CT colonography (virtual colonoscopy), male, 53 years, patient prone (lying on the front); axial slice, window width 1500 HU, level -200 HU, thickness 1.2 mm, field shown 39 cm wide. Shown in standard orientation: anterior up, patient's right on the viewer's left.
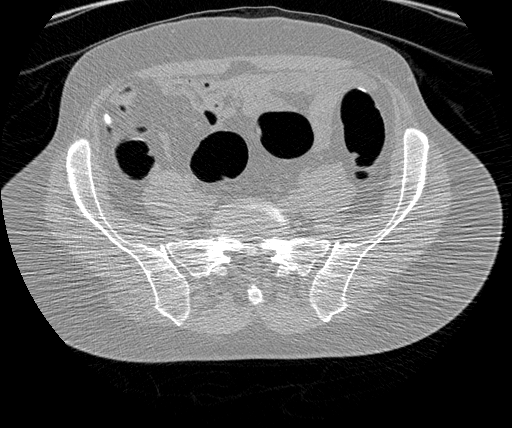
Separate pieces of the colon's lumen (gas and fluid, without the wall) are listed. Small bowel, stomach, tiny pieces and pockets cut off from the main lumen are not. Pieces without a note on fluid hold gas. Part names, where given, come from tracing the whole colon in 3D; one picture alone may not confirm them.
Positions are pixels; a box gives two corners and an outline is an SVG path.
The slice lies about 4 cm below the top of the iliac crests. Colon lumen: 4 pieces.
1. Colonic loop, on the patient's right: x1=116 y1=141 x2=153 y2=178; 2.2 cm wide.
2. Colonic loop, on the patient's right: x1=190 y1=131 x2=247 y2=181; 3.3 cm wide.
3. Colonic loop, near the midline: x1=258 y1=112 x2=313 y2=158; 3.5 cm wide.
4. Colonic loop, on the patient's left: x1=341 y1=88 x2=384 y2=165; 3.0 cm wide.